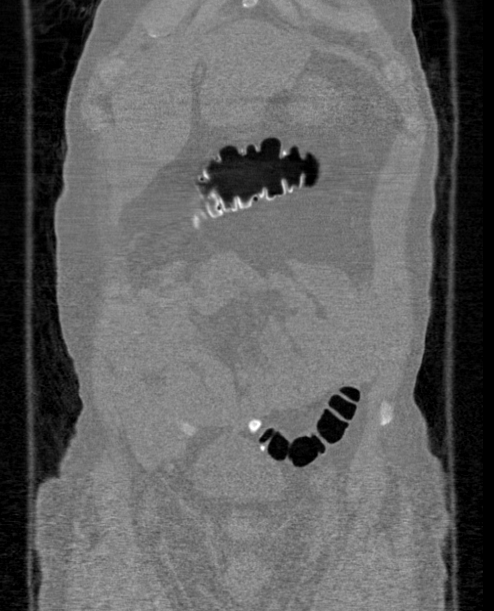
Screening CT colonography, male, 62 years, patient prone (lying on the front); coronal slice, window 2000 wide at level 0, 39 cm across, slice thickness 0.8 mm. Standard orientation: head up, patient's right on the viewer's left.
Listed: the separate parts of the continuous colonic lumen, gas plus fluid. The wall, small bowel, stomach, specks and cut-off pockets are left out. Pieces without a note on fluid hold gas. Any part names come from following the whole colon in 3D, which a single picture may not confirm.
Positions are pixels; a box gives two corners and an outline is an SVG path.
The open lumen of the colon shows in 5 places.
1. Colonic loop, across the midline: outline M267 139L277 140L279 150L287 156L294 147L303 161L310 155L316 165L314 181L306 184L303 170L300 184L291 191L271 199L257 198L245 208L215 216L206 214L195 227L194 213L207 206L202 181L211 161L224 147L244 150L251 145L259 147Z; 4.4 cm wide; part gas, part fluid.
2. Colonic loop, on the patient's left: outline M276 433L286 440L288 448L291 447L296 439L302 437L311 438L315 436L323 445V451L317 452L311 461L301 466L295 465L288 453L285 454L283 459H276L268 449Z; 2.0 cm wide.
3. Colonic loop, on the patient's left: outline M325 409L339 421L347 424L343 429L340 437L333 442L328 441L321 434L318 428V423L322 418Z; 1.7 cm wide.
4. Colonic loop, on the patient's left: outline M333 396H338L343 400L355 405L350 419L345 418L337 409L330 405V401Z; 1.1 cm wide.
5. Colonic loop, on the patient's left: x1=341 y1=388 x2=358 y2=400; 0.7 cm wide.